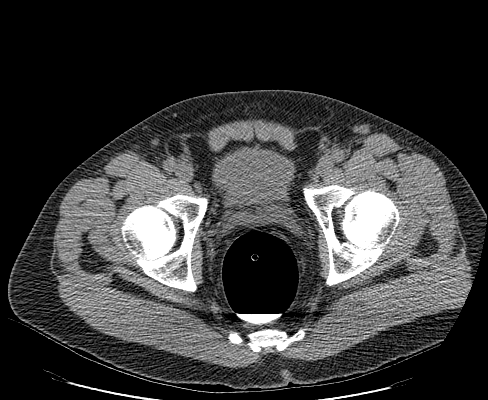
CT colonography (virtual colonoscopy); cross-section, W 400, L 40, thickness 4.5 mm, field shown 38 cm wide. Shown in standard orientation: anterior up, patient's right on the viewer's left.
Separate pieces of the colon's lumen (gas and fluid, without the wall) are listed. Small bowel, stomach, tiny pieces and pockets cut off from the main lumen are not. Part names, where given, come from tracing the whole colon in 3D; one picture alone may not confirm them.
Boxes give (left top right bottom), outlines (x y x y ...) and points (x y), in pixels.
Position: supine, as the fluid layers on the posterior side.
Level: about 13 cm below the top of the iliac crests. Colon lumen: one piece.
1. Rectum, near the midline: (223 233 296 322); 5.7 cm wide; fluid fills about 10%, contrast-tagged, about 840 HU, up to 9 mm deep, fluid at (237 311 280 322).